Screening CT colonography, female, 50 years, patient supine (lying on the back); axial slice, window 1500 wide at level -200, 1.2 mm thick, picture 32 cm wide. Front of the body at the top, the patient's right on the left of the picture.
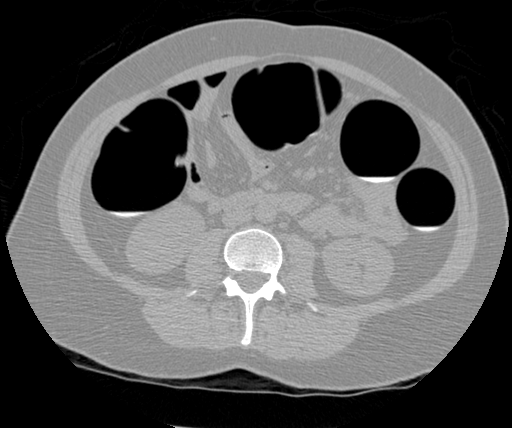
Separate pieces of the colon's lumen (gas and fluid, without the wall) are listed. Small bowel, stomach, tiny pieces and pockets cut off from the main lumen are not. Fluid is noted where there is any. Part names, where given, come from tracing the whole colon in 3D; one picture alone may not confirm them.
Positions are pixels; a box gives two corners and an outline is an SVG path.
Height: about 4 cm above the iliac crests. Colon lumen: 5 pieces.
1. Ascending colon near the hepatic flexure, on the patient's right: x1=92 y1=99 x2=187 y2=216; 4.9 cm wide; a little fluid, tagged bright, near 390 HU, up to 4 mm deep, fluid at x1=109 y1=210 x2=145 y2=216.
2. Transverse colon, near the midline: x1=232 y1=63 x2=318 y2=149; 4.6 cm wide.
3. Transverse colon, on the patient's left: outline M320 70L332 75L339 84L340 97L336 105L329 112L326 111L322 94L318 74Z; 1.2 cm wide.
4. Transverse colon, on the patient's left: x1=341 y1=100 x2=419 y2=181; 4.7 cm wide; fluid fills about 5%, contrast-tagged, about 680 HU, up to 4 mm deep, fluid at x1=359 y1=176 x2=393 y2=181.
5. Descending colon, on the patient's left: x1=396 y1=168 x2=454 y2=231; 3.5 cm wide; fluid fills about 5%, tagged bright, near 430 HU, up to 4 mm deep, fluid at x1=414 y1=225 x2=440 y2=231.
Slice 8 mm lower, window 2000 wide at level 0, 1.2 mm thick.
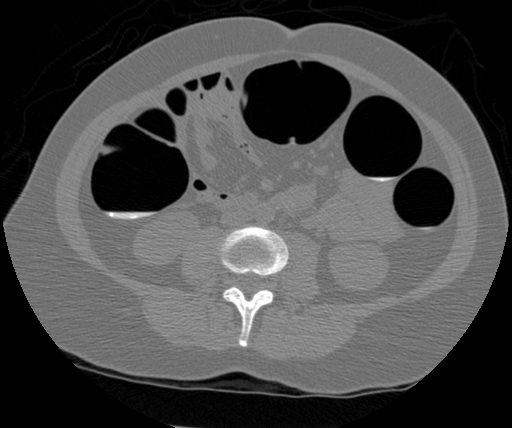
5 separate pieces of colon lumen.
1. Ascending colon, on the patient's right: x1=91 y1=125 x2=188 y2=218; 4.6 cm wide; about 5% fluid, tagged bright, near 550 HU, up to 6 mm deep, fluid at x1=105 y1=210 x2=155 y2=218.
2. Ascending colon near the hepatic flexure, on the patient's right: outline M153 109L160 110L169 117L173 124V141L142 127L136 122L137 118L142 114Z; 1.5 cm wide.
3. Transverse colon, on the patient's left: x1=243 y1=60 x2=350 y2=143; 4.5 cm wide.
4. Transverse colon, on the patient's left: x1=344 y1=96 x2=421 y2=181; 4.7 cm wide; under 5% fluid, tagged bright, near 510 HU, up to 4 mm deep, fluid at x1=368 y1=176 x2=393 y2=181.
5. Descending colon, on the patient's left: x1=394 y1=168 x2=453 y2=228; 3.6 cm wide.
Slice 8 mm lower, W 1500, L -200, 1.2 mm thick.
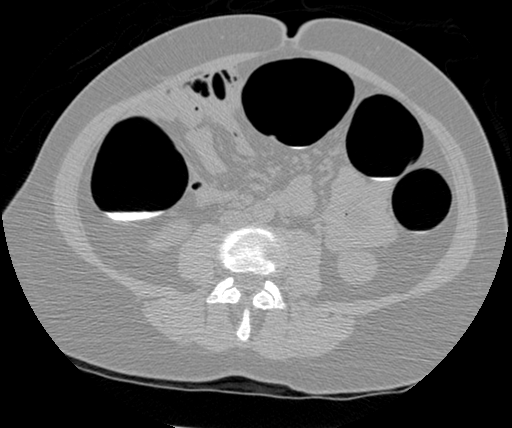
4 separate pieces of colon lumen.
1. Ascending colon, on the patient's right: x1=91 y1=117 x2=187 y2=220; 5.5 cm wide; 5% of it is fluid, contrast-tagged, about 1000 HU, up to 7 mm deep, fluid at x1=105 y1=210 x2=164 y2=220.
2. Transverse colon, on the patient's left: x1=242 y1=58 x2=353 y2=145; 5.2 cm wide.
3. Transverse colon, on the patient's left: x1=346 y1=95 x2=422 y2=181; 4.4 cm wide; a little fluid, contrast-tagged, about 460 HU, up to 4 mm deep, fluid at x1=370 y1=176 x2=393 y2=181.
4. Descending colon, on the patient's left: x1=392 y1=169 x2=450 y2=233; 3.5 cm wide.